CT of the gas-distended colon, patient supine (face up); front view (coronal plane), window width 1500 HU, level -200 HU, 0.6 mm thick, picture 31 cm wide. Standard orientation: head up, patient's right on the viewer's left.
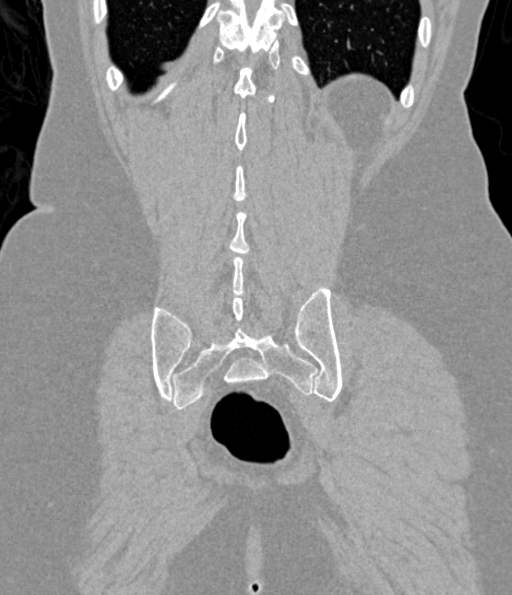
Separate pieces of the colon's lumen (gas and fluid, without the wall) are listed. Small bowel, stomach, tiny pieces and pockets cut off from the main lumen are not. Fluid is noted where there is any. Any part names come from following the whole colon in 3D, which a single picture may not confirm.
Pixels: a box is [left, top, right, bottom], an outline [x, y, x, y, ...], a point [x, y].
The open lumen of the colon shows in one place.
1. Rectum near the sigmoid colon, near the midline: [211, 393, 288, 461]; 3.6 cm wide.